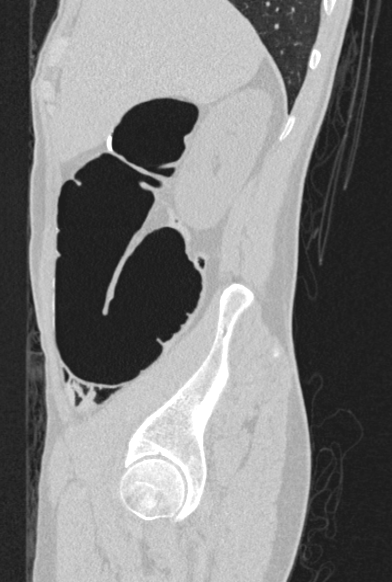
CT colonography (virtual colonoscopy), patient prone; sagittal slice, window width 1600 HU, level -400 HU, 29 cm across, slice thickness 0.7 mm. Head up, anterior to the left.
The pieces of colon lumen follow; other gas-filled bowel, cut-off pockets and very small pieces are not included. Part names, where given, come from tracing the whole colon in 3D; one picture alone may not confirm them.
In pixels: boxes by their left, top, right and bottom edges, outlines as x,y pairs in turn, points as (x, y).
The plane lies 8 cm right of the midline. Colon lumen: 2 pieces.
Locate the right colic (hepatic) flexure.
(l=112, t=99, r=197, b=175), 4.5 cm wide, gas, with bright residue at its wall.
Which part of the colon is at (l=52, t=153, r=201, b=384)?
Stretch from the ascending colon to the cecum, 5.7 cm wide, almost all gas.